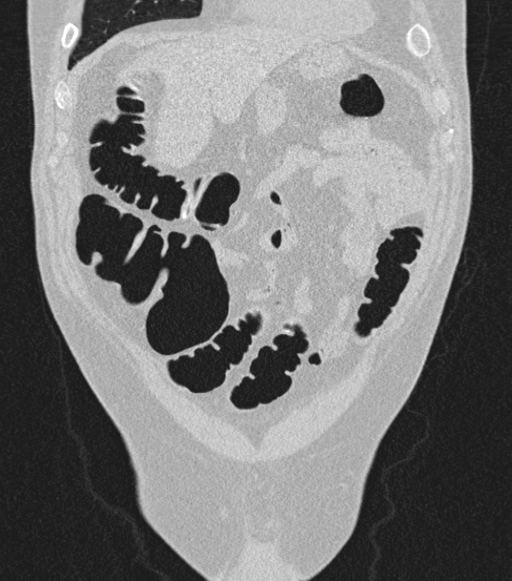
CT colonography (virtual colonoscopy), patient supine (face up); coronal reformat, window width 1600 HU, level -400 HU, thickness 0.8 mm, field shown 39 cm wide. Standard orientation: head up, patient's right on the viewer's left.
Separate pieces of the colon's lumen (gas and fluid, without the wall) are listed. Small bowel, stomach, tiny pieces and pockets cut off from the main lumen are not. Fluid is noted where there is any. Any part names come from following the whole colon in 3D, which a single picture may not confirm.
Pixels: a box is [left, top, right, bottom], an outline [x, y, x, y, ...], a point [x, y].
9 separate pieces of colon lumen.
| Part | Side | Place | Width |
| --- | --- | --- | --- |
| stretch from the ascending colon to the cecum | on the patient's right | outline [91, 194, 102, 196, 103, 203, 115, 208, 120, 219, 127, 213, 141, 222, 124, 265, 153, 225, 160, 229, 152, 232, 162, 240, 161, 258, 169, 248, 171, 232, 185, 237, 182, 249, 190, 245, 194, 235, 207, 241, 228, 294, 227, 313, 207, 339, 168, 354, 155, 350, 149, 343, 147, 318, 164, 296, 167, 267, 158, 271, 149, 293, 136, 303, 128, 301, 120, 283, 97, 273, 96, 267, 103, 261, 99, 251, 90, 254, 88, 264, 80, 259, 76, 247, 80, 207] | 5.0 cm |
| transverse colon | on the patient's right | outline [122, 115, 139, 117, 130, 121, 140, 124, 144, 131, 137, 134, 143, 139, 137, 145, 129, 142, 129, 147, 121, 145, 121, 150, 132, 157, 141, 157, 140, 164, 157, 170, 157, 177, 168, 175, 176, 183, 182, 182, 180, 188, 185, 194, 177, 218, 168, 220, 152, 212, 159, 201, 156, 193, 148, 208, 140, 208, 138, 191, 133, 201, 127, 202, 121, 198, 124, 184, 117, 191, 118, 184, 110, 188, 108, 183, 102, 184, 95, 177, 101, 167, 91, 168, 90, 154, 92, 148, 103, 141, 91, 143, 92, 132, 99, 123, 105, 121, 112, 125] | 2.6 cm |
| transverse colon | on the patient's right | [117, 97, 143, 112] | 1.0 cm |
| transverse colon | on the patient's right | [118, 87, 133, 94] | 0.5 cm |
| sigmoid colon | on the patient's right | outline [247, 315, 252, 318, 258, 316, 256, 318, 259, 324, 254, 333, 249, 334, 250, 344, 241, 358, 236, 364, 229, 362, 221, 384, 207, 391, 194, 392, 173, 379, 169, 370, 170, 360, 186, 355, 191, 358, 195, 355, 195, 350, 203, 350, 209, 345, 219, 351, 221, 347, 214, 342, 215, 337, 227, 326, 240, 331, 240, 321, 246, 323] | 2.9 cm |
| transverse colon | on the patient's right | [196, 173, 238, 224] | 2.2 cm |
| sigmoid colon | near the midline | outline [295, 327, 302, 332, 307, 345, 305, 350, 296, 353, 299, 363, 294, 369, 285, 369, 283, 372, 290, 378, 288, 388, 270, 401, 259, 401, 254, 407, 237, 407, 231, 399, 232, 392, 244, 377, 252, 380, 256, 377, 250, 367, 252, 361, 259, 356, 259, 351, 266, 346, 276, 351, 278, 346, 274, 343, 275, 337, 281, 334, 291, 337, 295, 334] | 2.4 cm |
| splenic flexure | on the patient's left | [340, 75, 383, 116] | 2.7 cm |
| descending colon near the sigmoid colon | on the patient's left | outline [407, 227, 415, 227, 421, 232, 421, 235, 414, 234, 419, 243, 419, 247, 414, 249, 414, 259, 399, 264, 408, 273, 407, 281, 381, 324, 372, 327, 365, 335, 360, 334, 356, 329, 361, 319, 358, 312, 363, 304, 372, 302, 365, 295, 365, 289, 372, 277, 377, 281, 380, 276, 376, 271, 379, 247, 387, 238, 390, 241, 394, 239, 391, 231] | 2.1 cm |